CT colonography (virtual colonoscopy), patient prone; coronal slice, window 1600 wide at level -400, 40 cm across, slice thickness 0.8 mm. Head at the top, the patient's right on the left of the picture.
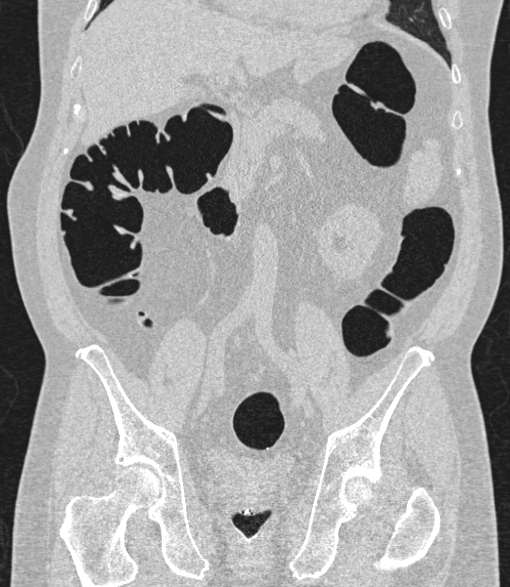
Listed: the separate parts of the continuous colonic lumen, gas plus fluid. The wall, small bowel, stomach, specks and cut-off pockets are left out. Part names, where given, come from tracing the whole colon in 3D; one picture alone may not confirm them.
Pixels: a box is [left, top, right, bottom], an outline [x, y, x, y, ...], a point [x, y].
Colon lumen: 7 pieces.
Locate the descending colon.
Descending colon running into the left colic (splenic) flexure, on the patient's left, outline [374, 42, 384, 43, 397, 52, 415, 89, 412, 106, 405, 113, 380, 100, 369, 100, 375, 111, 381, 109, 404, 121, 400, 153, 390, 165, 375, 165, 364, 158, 332, 109, 342, 85, 368, 96, 359, 86, 348, 82, 346, 75, 362, 47], 3.9 cm wide, no fluid; descending colon near the sigmoid colon, on the patient's left, outline [376, 290, 395, 298, 401, 305, 390, 314, 373, 309, 387, 322, 384, 332, 389, 340, 384, 346, 365, 356, 363, 354, 358, 356, 345, 344, 343, 319, 347, 312, 357, 305, 373, 309, 366, 299], 3.2 cm wide, gas-filled, no fluid; on the patient's left, outline [432, 207, 443, 209, 450, 217, 453, 228, 450, 254, 440, 275, 430, 286, 411, 298, 403, 298, 382, 283, 392, 273, 406, 237, 401, 234, 404, 218, 415, 210], 3.8 cm wide, filled with gas.
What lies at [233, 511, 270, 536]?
Rectum, 1.5 cm wide, gas, with bright residue at its wall.
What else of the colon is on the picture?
Ascending colon, on the patient's right, outline [203, 104, 220, 108, 224, 113, 201, 109, 231, 127, 215, 173, 207, 171, 197, 190, 183, 193, 166, 164, 171, 187, 152, 192, 144, 189, 140, 168, 135, 187, 113, 163, 112, 176, 129, 191, 108, 183, 111, 198, 134, 197, 142, 217, 137, 232, 112, 226, 133, 237, 130, 249, 140, 245, 139, 264, 97, 285, 82, 284, 61, 226, 61, 213, 77, 219, 73, 208, 62, 208, 67, 184, 94, 190, 89, 180, 71, 177, 76, 158, 92, 162, 88, 150, 94, 145, 105, 156, 101, 140, 114, 137, 119, 127, 129, 137, 132, 122, 152, 123, 155, 142, 160, 134, 169, 141, 167, 122, 179, 116, 184, 123], 4.3 cm wide, filled with gas.
Upper cecum or lowest ascending colon, on the patient's right, [101, 280, 138, 295], 1.1 cm wide, gas only.
Rectosigmoid region, near the midline, [233, 392, 283, 449], 3.8 cm wide, gas-filled, no fluid.